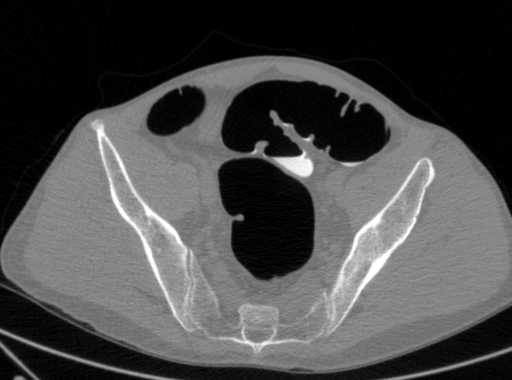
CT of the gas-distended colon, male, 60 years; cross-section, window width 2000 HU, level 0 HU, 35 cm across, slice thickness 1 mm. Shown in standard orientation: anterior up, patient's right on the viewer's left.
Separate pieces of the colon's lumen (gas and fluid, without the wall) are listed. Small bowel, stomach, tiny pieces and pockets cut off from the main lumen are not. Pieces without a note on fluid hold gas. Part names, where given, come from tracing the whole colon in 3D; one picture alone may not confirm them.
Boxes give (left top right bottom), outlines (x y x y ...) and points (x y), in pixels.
Patient supine (face up): fluid settles along the back wall.
Level: about 10 cm below the iliac crests. 3 separate pieces of colon lumen.
1. Cecum, on the patient's right: (148 86 203 134); 2.4 cm wide.
2. Upper rectum or lowest sigmoid colon, near the midline: (219 159 313 278); 5.0 cm wide.
3. Sigmoid colon, on the patient's left: outline (270 81 312 82 333 89 336 98 345 94 348 98 340 108 340 117 352 101 354 113 368 104 382 117 388 137 361 164 344 165 330 154 329 144 318 147 314 133 301 135 293 123 284 121 272 108 268 111 272 125 299 151 301 176 265 152 269 145 266 139 257 140 251 150 230 148 222 135 228 109 244 90); 3.3 cm wide; fluid fills about 5%, contrast-tagged, about 840 HU, up to 16 mm deep, fluid at (274 153 301 176) and (339 160 362 165).